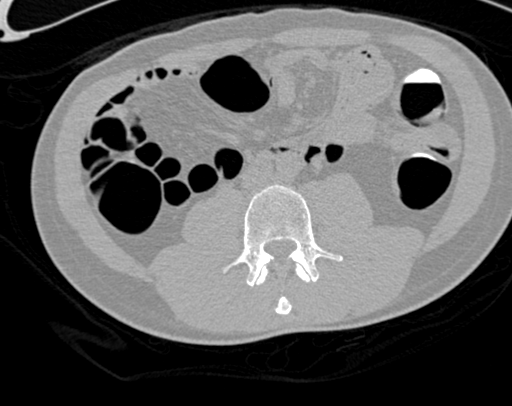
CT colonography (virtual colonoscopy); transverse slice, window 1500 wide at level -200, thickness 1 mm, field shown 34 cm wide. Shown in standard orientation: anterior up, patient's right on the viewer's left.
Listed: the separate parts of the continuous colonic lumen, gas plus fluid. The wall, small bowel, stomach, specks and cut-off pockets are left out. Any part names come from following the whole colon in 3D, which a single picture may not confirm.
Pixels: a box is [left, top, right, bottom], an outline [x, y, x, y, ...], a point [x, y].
Position: prone (lying on the front), as the fluid layers on the front side.
The slice lies about 5 cm above the iliac crests. 4 separate pieces of colon lumen.
1. Ascending colon, on the patient's right: [91, 162, 160, 232]; 3.8 cm wide; gas-filled, no fluid.
2. Transverse colon, on the patient's right: [201, 56, 268, 111]; 3.2 cm wide; no fluid.
3. Descending colon, on the patient's left: [398, 152, 450, 208]; 3.0 cm wide; 5% of it is fluid, tagged bright, near 620 HU, up to 5 mm deep, fluid at [409, 152, 433, 158].
4. Transverse colon, on the patient's left: [401, 69, 443, 119]; 2.5 cm wide; fluid fills about 25%, tagged (1240 HU), up to 11 mm deep, fluid at [405, 69, 439, 84].